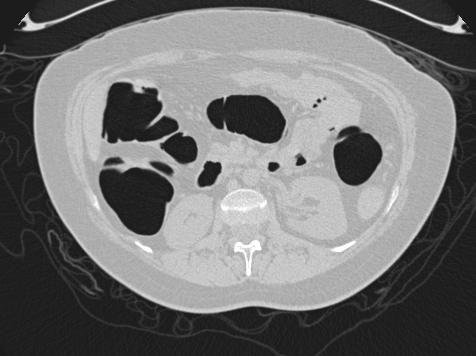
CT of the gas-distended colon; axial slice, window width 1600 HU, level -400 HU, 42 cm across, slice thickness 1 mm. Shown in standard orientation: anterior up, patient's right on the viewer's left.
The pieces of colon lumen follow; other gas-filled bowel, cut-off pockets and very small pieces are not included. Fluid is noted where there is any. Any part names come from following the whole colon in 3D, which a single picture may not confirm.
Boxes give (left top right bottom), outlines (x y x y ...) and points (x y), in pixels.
Patient prone: fluid settles along the anterior wall.
Level: about 9 cm above the iliac crests. Colon lumen: 7 pieces.
| Part | Side | Place | Width | Content |
| --- | --- | --- | --- | --- |
| ascending colon near the right colic (hepatic) flexure | on the patient's right | (100 168 172 234) | 4.8 cm | gas |
| transverse colon near the right colic (hepatic) flexure | on the patient's right | (102 77 177 142) | 4.3 cm | fluid fills about 10%, untagged (60 HU), up to 14 mm deep, fluid at (115 77 149 92) |
| ascending colon near the right colic (hepatic) flexure | on the patient's right | (105 158 121 164) | 0.5 cm | gas |
| right colic (hepatic) flexure | on the patient's right | (151 162 172 173) | 0.6 cm | gas |
| right colic (hepatic) flexure | on the patient's right | (161 133 196 162) | 2.2 cm | gas |
| transverse colon | across the midline | (207 95 284 142) | 3.6 cm | gas |
| descending colon | on the patient's left | (334 127 381 184) | 3.8 cm | gas |